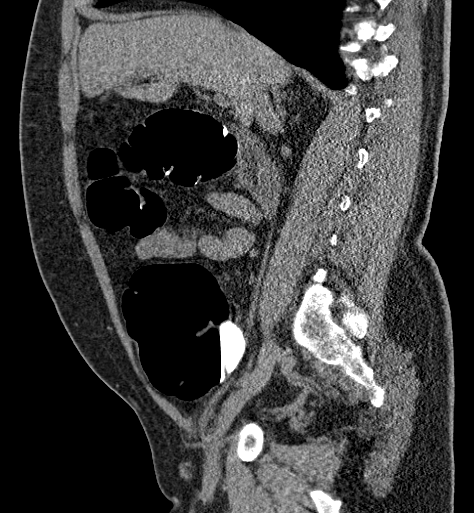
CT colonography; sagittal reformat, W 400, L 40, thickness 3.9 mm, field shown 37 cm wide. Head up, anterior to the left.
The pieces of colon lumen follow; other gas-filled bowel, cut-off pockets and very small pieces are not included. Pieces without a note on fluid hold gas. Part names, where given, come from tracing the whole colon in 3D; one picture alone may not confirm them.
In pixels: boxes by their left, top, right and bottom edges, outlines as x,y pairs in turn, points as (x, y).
Patient supine: fluid settles along the posterior wall.
The plane lies 3 cm right of the midline. 4 separate pieces of colon lumen.
Transverse colon at outline (118,177,126,183,116,187,121,191,134,193,141,212,149,201,145,193,151,194,164,209,163,220,146,235,133,235,132,227,128,223,116,227,105,222,100,226,90,217,90,186): 2.9 cm wide. Transverse colon at (l=90, t=149, r=114, b=178): 1.7 cm wide. Transverse colon running into the right colic (hepatic) flexure at (l=122, t=111, r=236, b=184): 4.5 cm wide, gas-filled; some tagged residue lies along the wall. Stretch from the ascending colon to the cecum at (l=123, t=265, r=244, b=398): 5.4 cm wide, about 10% fluid, tagged bright, near 870 HU, up to 22 mm deep, fluid at (l=217, t=333, r=244, b=382).